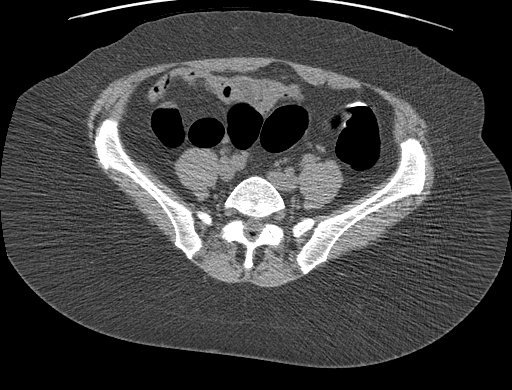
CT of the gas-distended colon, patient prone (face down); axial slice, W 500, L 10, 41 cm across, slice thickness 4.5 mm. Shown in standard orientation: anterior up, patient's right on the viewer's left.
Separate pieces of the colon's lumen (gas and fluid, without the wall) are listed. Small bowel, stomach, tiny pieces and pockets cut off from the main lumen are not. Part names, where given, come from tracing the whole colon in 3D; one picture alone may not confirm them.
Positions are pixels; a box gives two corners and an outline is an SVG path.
The slice lies about 3 cm below the top of the iliac crests. The open lumen of the colon shows in 2 places.
1. Sigmoid colon, near the midline: x1=261 y1=107 x2=306 y2=151; 2.8 cm wide; no fluid.
2. Junction of the sigmoid and descending colon, on the patient's left: x1=336 y1=102 x2=378 y2=168; 3.1 cm wide; under 5% fluid, tagged (530 HU), up to 6 mm deep, fluid at x1=351 y1=102 x2=365 y2=108.